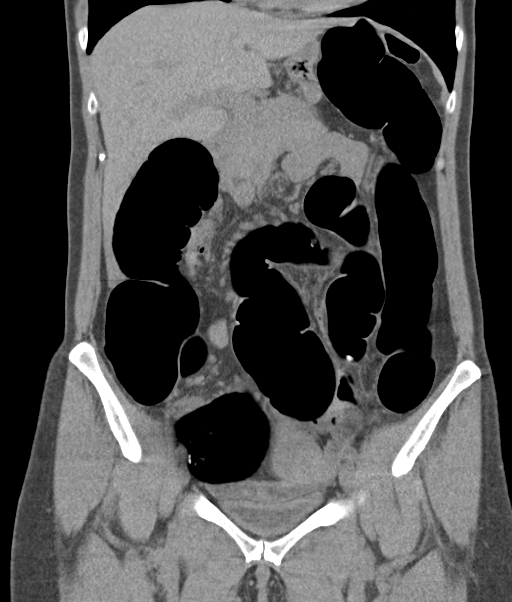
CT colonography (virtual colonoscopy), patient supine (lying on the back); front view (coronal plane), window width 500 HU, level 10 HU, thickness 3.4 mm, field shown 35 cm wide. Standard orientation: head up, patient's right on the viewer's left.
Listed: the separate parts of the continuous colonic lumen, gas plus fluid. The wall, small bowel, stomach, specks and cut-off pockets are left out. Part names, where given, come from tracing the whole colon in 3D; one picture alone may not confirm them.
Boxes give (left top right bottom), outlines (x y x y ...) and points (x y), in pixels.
10 separate pieces of colon lumen.
Right colic (hepatic) flexure running into the ascending colon, on the patient's right, at outline (175 139 196 143 207 152 216 175 216 192 209 206 196 205 199 217 195 222 183 225 188 236 177 249 179 257 173 262 175 273 195 297 195 325 177 344 176 375 168 393 156 402 145 403 120 380 107 353 109 301 114 290 128 281 152 283 164 289 176 285 162 279 132 277 124 271 115 252 115 226 126 194 142 166 152 162 150 155 154 150): 5.2 cm wide, gas-filled, no fluid. Cecum, on the patient's right, at (180 395 264 482): 4.9 cm wide, a trace of fluid. Ascending colon, on the patient's right, at (181 341 204 373): 1.4 cm wide, gas only. Sigmoid colon, near the midline, at outline (286 226 306 232 311 250 321 256 313 253 310 257 262 259 265 270 276 273 291 290 305 316 307 325 297 332 301 336 309 331 314 334 330 364 330 398 312 417 277 408 239 359 234 346 235 329 241 325 237 319 239 309 253 298 237 286 235 254 254 234 269 227 279 230): 4.8 cm wide, gas-filled, no fluid. Sigmoid colon, on the patient's left, at outline (326 177 346 178 353 184 351 199 336 214 333 222 337 223 351 213 362 210 366 219 366 231 362 240 353 241 330 227 312 222 307 216 306 197 312 187): 2.5 cm wide, gas-filled, no fluid. Descending colon running into the splenic flexure, on the patient's left, at outline (360 21 365 22 365 40 375 36 383 48 376 65 389 57 406 68 437 116 438 144 426 169 412 170 391 147 384 134 388 120 379 127 353 121 322 86 318 71 325 35 334 28 354 28): 4.1 cm wide, filled with gas. Sigmoid colon, on the patient's left, at (327 254 382 356): 3.0 cm wide, no fluid. Transverse colon, on the patient's left, at (377 167 436 352): 3.6 cm wide, no fluid. Junction of the sigmoid and descending colon, on the patient's left, at (379 355 433 410): 3.4 cm wide, no fluid. Junction of the sigmoid and descending colon, on the patient's left, at (405 333 427 352): 1.1 cm wide, gas-filled, no fluid.